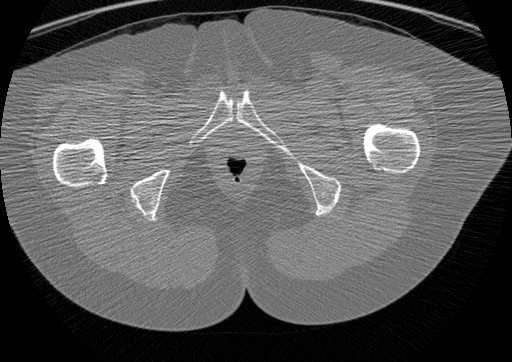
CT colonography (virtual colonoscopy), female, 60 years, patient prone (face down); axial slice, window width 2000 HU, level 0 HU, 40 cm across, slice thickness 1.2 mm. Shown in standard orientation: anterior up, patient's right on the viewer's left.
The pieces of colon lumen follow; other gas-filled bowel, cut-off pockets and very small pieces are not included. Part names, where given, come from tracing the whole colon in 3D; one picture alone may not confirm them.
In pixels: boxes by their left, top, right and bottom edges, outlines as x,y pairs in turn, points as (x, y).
Height: about 19 cm below the iliac crests. Colon lumen: one piece.
1. Rectum, near the midline: (l=228, t=159, r=245, b=173); 0.9 cm wide; gas-filled, no fluid.